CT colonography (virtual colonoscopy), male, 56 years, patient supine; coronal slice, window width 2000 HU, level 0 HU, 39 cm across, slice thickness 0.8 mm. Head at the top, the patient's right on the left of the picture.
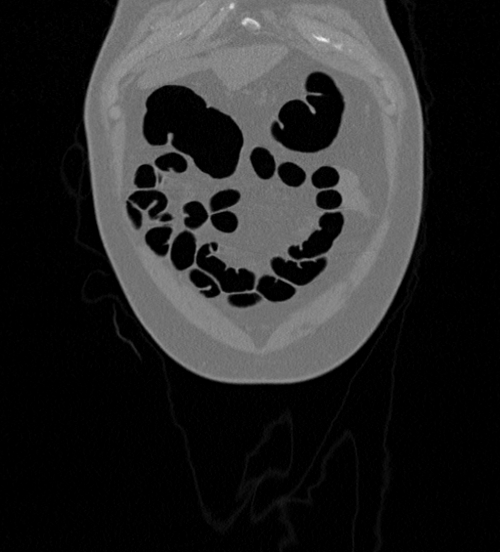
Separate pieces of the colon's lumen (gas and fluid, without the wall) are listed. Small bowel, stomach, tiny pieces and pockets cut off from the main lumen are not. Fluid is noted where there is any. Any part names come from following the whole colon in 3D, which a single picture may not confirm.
Pixels: a box is [left, top, right, bottom], an outline [x, y, x, y, ...], a point [x, y].
The open lumen of the colon shows in 2 places.
| Part | Side | Place | Width |
| --- | --- | --- | --- |
| transverse colon near the right colic (hepatic) flexure | on the patient's right | outline [163, 86, 188, 88, 204, 101, 207, 109, 228, 116, 237, 126, 242, 143, 230, 174, 214, 177, 203, 171, 189, 154, 172, 143, 171, 131, 164, 143, 148, 141, 144, 134, 146, 103] | 4.3 cm |
| transverse colon near the splenic flexure | on the patient's left | outline [314, 73, 327, 76, 339, 92, 343, 103, 339, 123, 334, 137, 326, 146, 312, 152, 294, 150, 277, 139, 272, 128, 275, 123, 281, 130, 284, 128, 279, 113, 289, 101, 300, 100, 313, 115, 316, 113, 306, 97, 323, 94, 307, 90, 308, 77] | 3.0 cm |